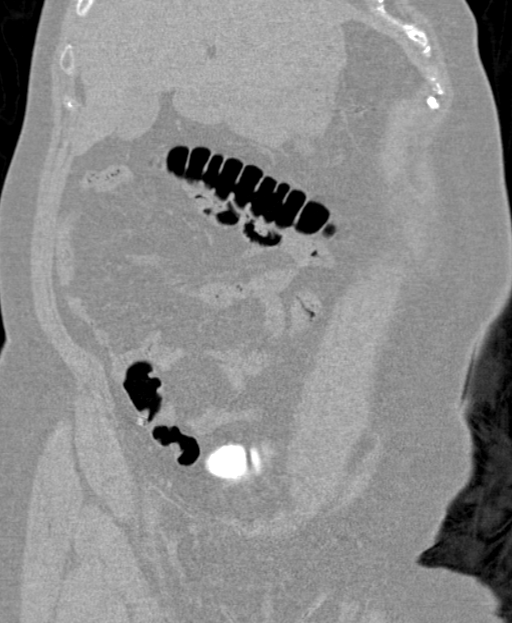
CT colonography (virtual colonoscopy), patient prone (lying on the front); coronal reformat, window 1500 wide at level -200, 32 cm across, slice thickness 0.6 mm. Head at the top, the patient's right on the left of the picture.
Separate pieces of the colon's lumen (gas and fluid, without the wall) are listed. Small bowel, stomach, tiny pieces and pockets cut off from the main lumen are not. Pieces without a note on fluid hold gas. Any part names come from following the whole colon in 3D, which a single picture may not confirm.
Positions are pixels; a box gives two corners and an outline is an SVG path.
Colon lumen: 3 pieces.
1. Transverse colon, across the midline: outline M176 147L187 150L184 173L189 167L192 151L206 148L209 154L201 169L202 175L213 157L220 156L218 174L227 160L241 162L235 184L240 181L246 166H255L261 176L253 192L259 190L265 178H270L275 182L273 193L280 184L288 185L281 200L283 205L291 192L303 193L304 199L291 224L280 225L274 219L267 220L262 214H254L252 203L247 201L240 206L233 191L222 199L216 188L202 178L185 177L184 173L179 176L170 170L168 156Z; 1.6 cm wide.
2. Sigmoid colon, near the midline: x1=207 y1=445 x2=268 y2=483; 2.1 cm wide; filled with fluid, contrast-tagged, about 780 HU.
3. Transverse colon, on the patient's left: x1=296 y1=202 x2=328 y2=232; 1.5 cm wide.